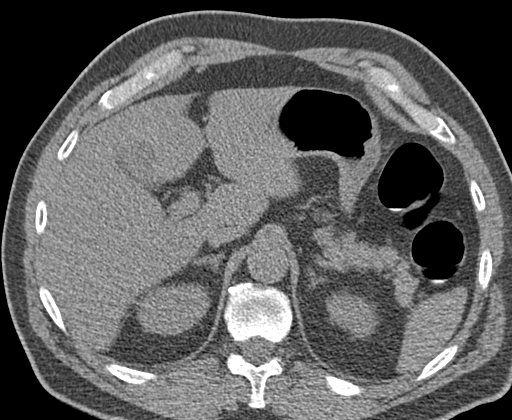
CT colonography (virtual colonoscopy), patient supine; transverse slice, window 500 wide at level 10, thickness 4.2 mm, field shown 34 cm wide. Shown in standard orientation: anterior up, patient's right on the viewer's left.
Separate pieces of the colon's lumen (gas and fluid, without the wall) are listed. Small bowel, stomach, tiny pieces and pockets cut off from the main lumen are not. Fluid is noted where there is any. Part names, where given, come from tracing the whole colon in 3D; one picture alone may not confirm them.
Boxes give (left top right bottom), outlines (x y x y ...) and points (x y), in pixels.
Level: about 15 cm above the iliac crests. 2 separate pieces of colon lumen.
| Part | Side | Place | Width |
| --- | --- | --- | --- |
| transverse colon near the splenic flexure | on the patient's left | (379 145 442 206) | 3.1 cm |
| descending colon near the splenic flexure | on the patient's left | (413 223 462 265) | 2.8 cm |
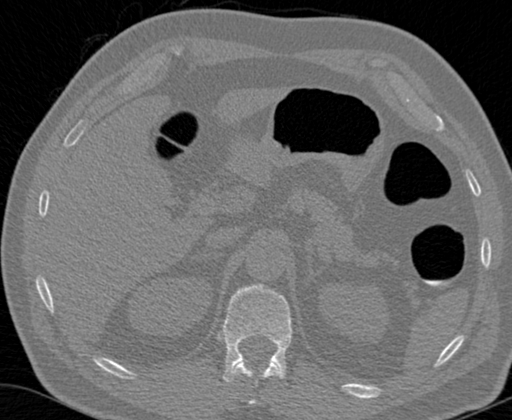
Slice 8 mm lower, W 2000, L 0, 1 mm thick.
4 separate pieces of colon lumen.
| Part | Side | Place | Width | Content |
| --- | --- | --- | --- | --- |
| right colic (hepatic) flexure | on the patient's right | (156 138 180 157) | 0.9 cm | gas |
| right colic (hepatic) flexure | on the patient's right | (161 113 196 145) | 1.8 cm | gas |
| transverse colon near the splenic flexure | on the patient's left | (385 142 450 204) | 3.4 cm | gas |
| descending colon near the splenic flexure | on the patient's left | (412 226 463 278) | 3.4 cm | gas-filled; some tagged residue lies along the wall |
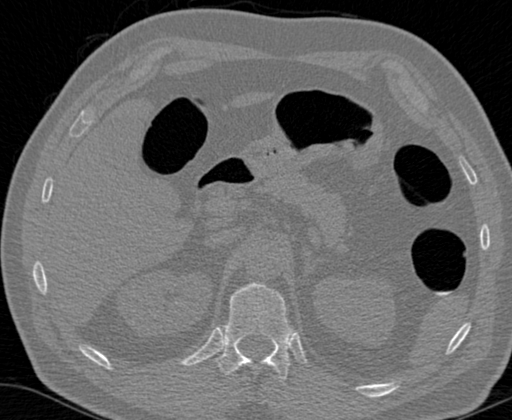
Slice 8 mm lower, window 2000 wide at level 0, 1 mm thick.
3 separate pieces of colon lumen.
| Part | Side | Place | Width | Content |
| --- | --- | --- | --- | --- |
| right colic (hepatic) flexure | on the patient's right | (143 98 206 173) | 3.5 cm | gas |
| transverse colon near the splenic flexure | on the patient's left | (394 145 450 205) | 3.0 cm | gas |
| descending colon near the splenic flexure | on the patient's left | (412 229 464 295) | 3.2 cm | a little fluid, contrast-tagged, about 420 HU, up to 4 mm deep, fluid at (435 290 449 295) |